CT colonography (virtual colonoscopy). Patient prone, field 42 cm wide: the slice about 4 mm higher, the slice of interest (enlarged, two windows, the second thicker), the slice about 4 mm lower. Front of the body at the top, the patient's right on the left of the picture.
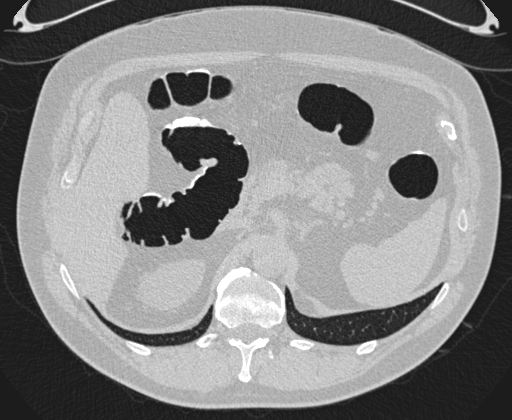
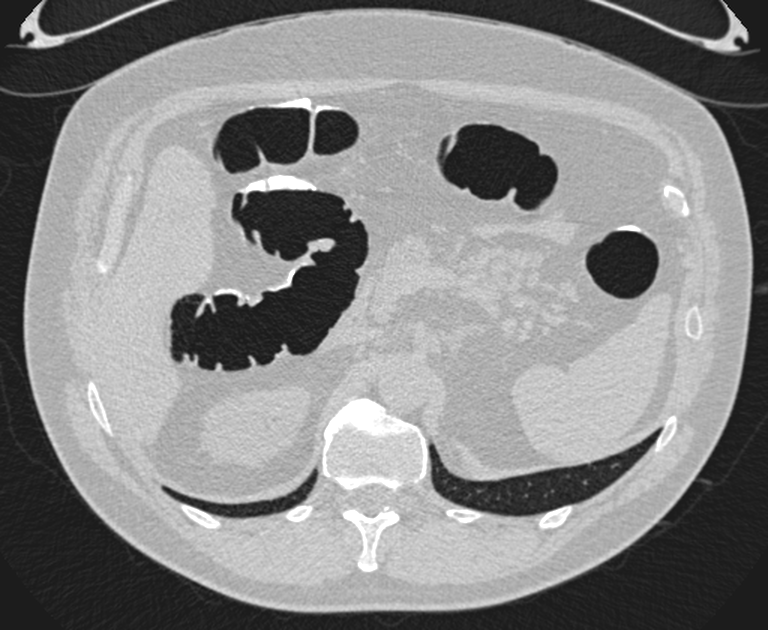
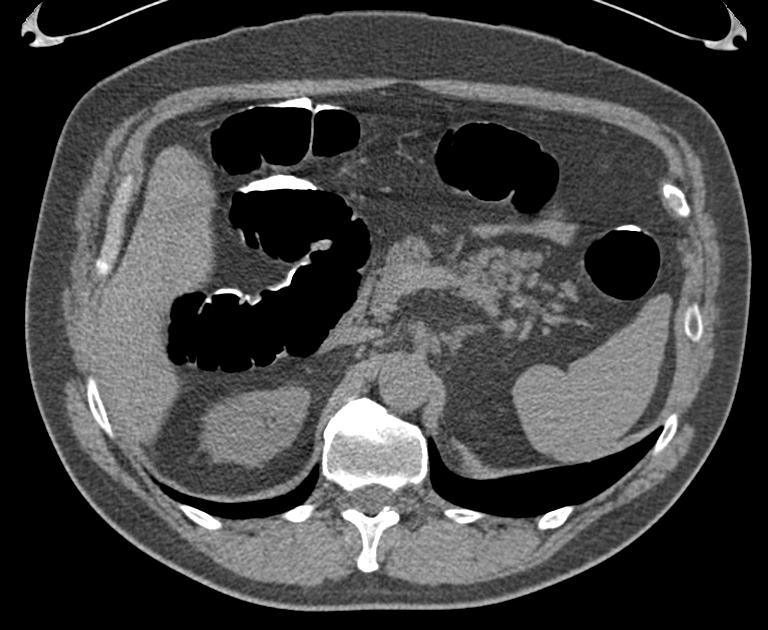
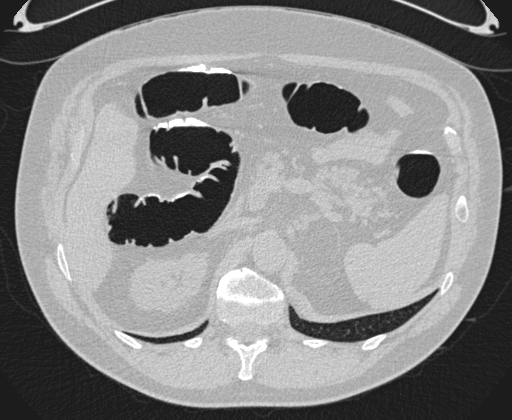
Level: about 13 cm above the top of the iliac crests.
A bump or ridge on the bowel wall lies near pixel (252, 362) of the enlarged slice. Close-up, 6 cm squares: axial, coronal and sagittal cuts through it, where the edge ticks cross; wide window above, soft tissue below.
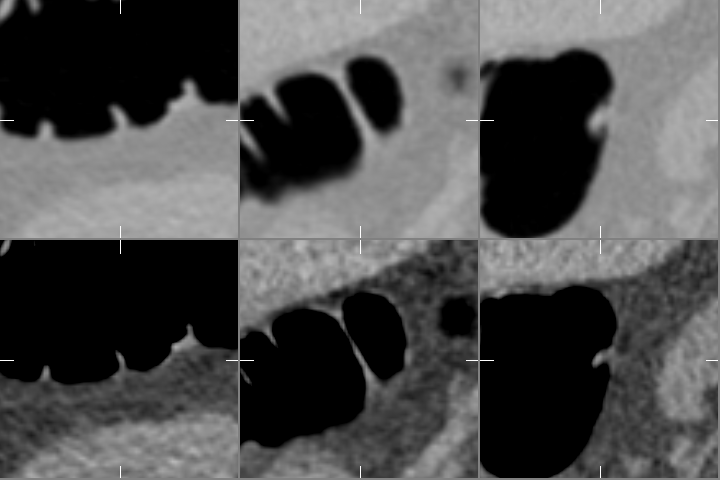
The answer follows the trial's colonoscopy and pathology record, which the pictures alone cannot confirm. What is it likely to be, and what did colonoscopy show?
No polyp was recorded on CT colonography or optical colonoscopy, so a look-alike is likely.